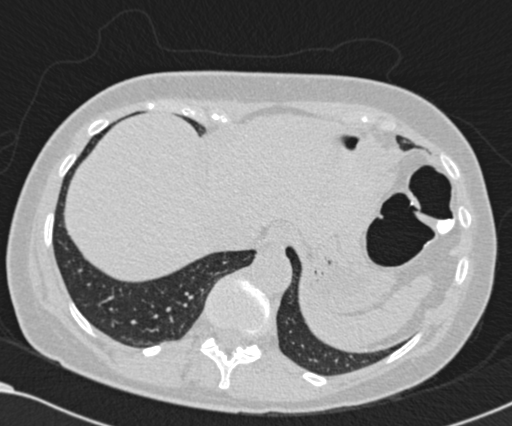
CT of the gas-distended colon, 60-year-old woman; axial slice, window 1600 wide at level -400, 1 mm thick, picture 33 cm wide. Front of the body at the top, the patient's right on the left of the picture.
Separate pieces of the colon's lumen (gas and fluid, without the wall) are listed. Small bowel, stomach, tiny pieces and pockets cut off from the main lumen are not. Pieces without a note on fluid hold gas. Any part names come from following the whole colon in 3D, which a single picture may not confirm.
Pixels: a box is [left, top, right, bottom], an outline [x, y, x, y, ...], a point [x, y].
Position: supine, as the fluid layers on the back side.
Level: about 16 cm above the iliac crests. Colon lumen: 2 pieces.
1. Left colic (splenic) flexure, on the patient's left: outline [396, 194, 403, 194, 407, 198, 408, 205, 416, 209, 412, 211, 414, 216, 433, 232, 433, 236, 406, 261, 384, 265, 370, 257, 367, 234, 375, 219, 384, 218, 381, 213, 383, 204]; 3.1 cm wide.
2. Left colic (splenic) flexure, on the patient's left: outline [424, 166, 429, 166, 443, 175, 450, 186, 448, 209, 454, 222, 452, 227, 444, 233, 437, 230, 437, 218, 435, 216, 421, 211, 421, 204, 409, 186, 414, 173]; 2.2 cm wide; 15% of it is fluid, contrast-tagged, about 1030 HU, up to 10 mm deep, fluid at [437, 218, 454, 233].